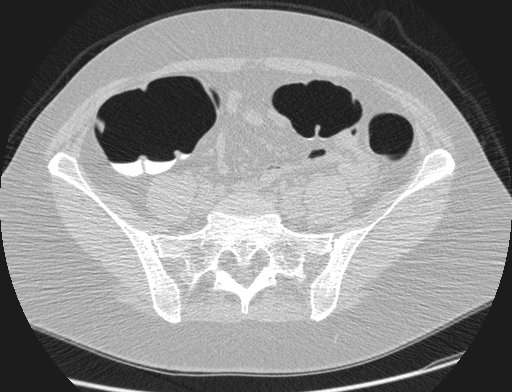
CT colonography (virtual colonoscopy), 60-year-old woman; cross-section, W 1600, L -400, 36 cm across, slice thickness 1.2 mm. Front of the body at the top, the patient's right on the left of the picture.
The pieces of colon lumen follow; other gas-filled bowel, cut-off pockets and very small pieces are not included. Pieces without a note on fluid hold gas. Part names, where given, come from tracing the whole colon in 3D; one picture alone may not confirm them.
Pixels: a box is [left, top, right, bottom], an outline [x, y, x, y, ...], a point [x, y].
Position: supine, as the fluid layers on the posterior side.
Height: about 4 cm below the iliac crests. Colon lumen: 3 pieces.
1. Cecum near the ascending colon, on the patient's right: [95, 76, 215, 176]; 5.3 cm wide; 10% of it is fluid, tagged bright, near 640 HU, up to 13 mm deep, fluid at [111, 158, 175, 176].
2. Transverse colon, on the patient's left: [272, 81, 361, 136]; 3.0 cm wide.
3. Junction of the sigmoid and descending colon, on the patient's left: [369, 114, 412, 157]; 2.8 cm wide.
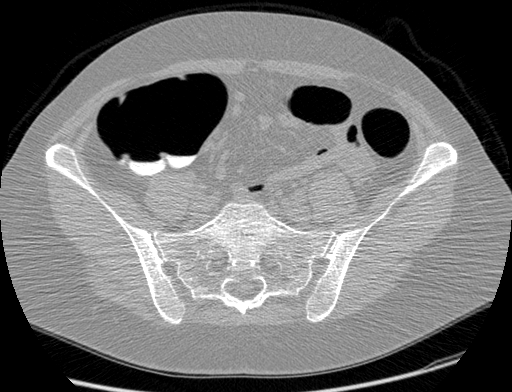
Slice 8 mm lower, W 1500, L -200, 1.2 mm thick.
Colon lumen: 3 pieces.
1. Cecum near the ascending colon, on the patient's right: [97, 74, 226, 175]; 5.9 cm wide; 10% of it is fluid, contrast-tagged, about 640 HU, up to 17 mm deep, fluid at [126, 152, 195, 175].
2. Transverse colon, on the patient's left: [290, 86, 350, 123]; 2.5 cm wide.
3. Junction of the sigmoid and descending colon, on the patient's left: [362, 109, 408, 156]; 3.0 cm wide.
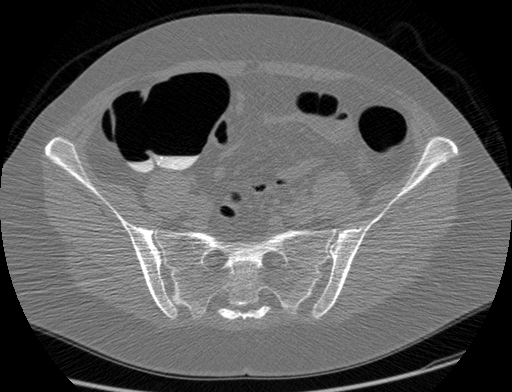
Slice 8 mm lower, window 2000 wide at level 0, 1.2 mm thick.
Colon lumen: 4 pieces.
1. Cecum-ascending junction, on the patient's right: [103, 111, 112, 140]; 0.5 cm wide.
2. Cecum near the ascending colon, on the patient's right: [113, 73, 229, 172]; 5.2 cm wide; 10% of it is fluid, tagged bright, near 620 HU, up to 14 mm deep, fluid at [127, 153, 198, 172].
3. Transverse colon, on the patient's left: [298, 93, 336, 115]; 1.4 cm wide.
4. Junction of the sigmoid and descending colon, on the patient's left: [359, 106, 405, 151]; 2.8 cm wide.